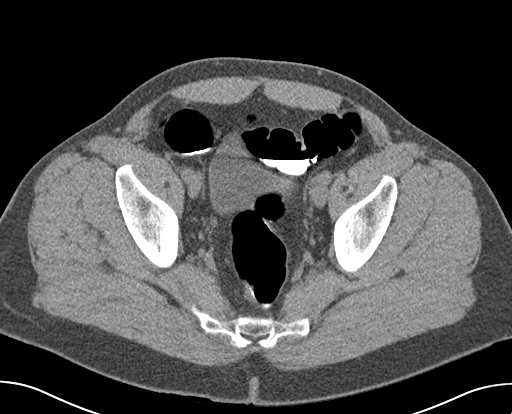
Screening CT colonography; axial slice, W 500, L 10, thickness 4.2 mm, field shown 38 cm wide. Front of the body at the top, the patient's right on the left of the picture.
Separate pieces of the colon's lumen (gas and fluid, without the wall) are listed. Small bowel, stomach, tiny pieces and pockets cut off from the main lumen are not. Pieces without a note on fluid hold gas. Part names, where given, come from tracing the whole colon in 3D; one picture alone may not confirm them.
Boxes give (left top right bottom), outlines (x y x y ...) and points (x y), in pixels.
Patient supine (lying on the back): fluid settles along the posterior wall.
Height: about 10 cm below the top of the iliac crests. 4 separate pieces of colon lumen.
Cecum, on the patient's right, at (165 111 211 154): 2.9 cm wide, fluid fills about 5%, tagged (680 HU), up to 6 mm deep, fluid at (190 147 208 154). Rectum near the sigmoid colon, near the midline, at (234 213 284 301): 3.6 cm wide. Sigmoid colon, on the patient's left, at outline (328 115 344 122 347 121 346 116 355 116 355 125 347 128 353 139 343 148 337 143 336 150 330 154 320 156 314 153 315 160 309 162 301 173 287 173 267 164 248 146 247 137 250 133 265 129 264 139 269 141 272 132 280 129 291 133 293 141 299 143 299 151 305 153 308 147 304 129 316 121 323 125 323 118): 2.4 cm wide, about 15% fluid, tagged bright, near 1090 HU, up to 14 mm deep, fluid at (261 156 316 174). Upper rectum or lowest sigmoid colon, near the midline, at (259 198 279 217): 1.2 cm wide.